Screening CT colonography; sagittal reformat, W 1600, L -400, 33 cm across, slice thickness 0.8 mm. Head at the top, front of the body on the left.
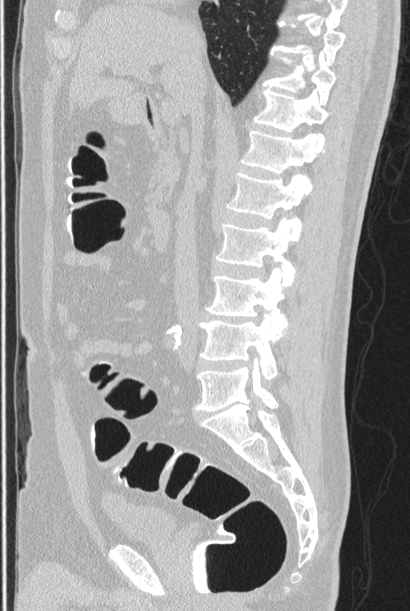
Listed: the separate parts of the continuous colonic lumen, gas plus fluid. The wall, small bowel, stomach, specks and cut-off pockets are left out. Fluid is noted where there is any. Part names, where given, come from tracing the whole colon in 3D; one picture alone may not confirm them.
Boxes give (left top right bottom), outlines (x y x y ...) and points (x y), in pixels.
The fluid lies against the anterior wall of the bowel, so the patient is prone (face down).
The plane lies 2 cm right of the midline. The open lumen of the colon shows in 11 places.
1. Transverse colon: (67 146 106 187); 2.1 cm wide; fluid fills about 10%, tagged bright, near 520 HU, up to 6 mm deep, fluid at (68 159 74 174) and (67 177 73 186).
2. Transverse colon: (67 200 124 252); 3.4 cm wide; fluid fills about 5%, contrast-tagged, about 430 HU, up to 6 mm deep, fluid at (67 209 74 238).
3. Transverse colon: (68 193 104 202); 0.7 cm wide; about 15% fluid, contrast-tagged, about 520 HU, up to 4 mm deep, fluid at (68 195 72 202).
4. Transverse colon: (87 133 103 147); 1.0 cm wide.
5. Sigmoid colon: outline (101 364 107 364 109 366 105 372 108 376 113 373 117 373 102 387 99 388 98 387 102 380 91 380 90 372 94 366); 1.2 cm wide.
6. Sigmoid colon: (91 418 129 460); 2.8 cm wide; about 10% fluid, tagged (580 HU), up to 4 mm deep, fluid at (91 427 95 450).
7. Sigmoid colon: outline (125 379 131 379 142 384 139 387 140 399 143 399 150 390 154 393 156 402 149 411 130 418 125 416 127 413 125 409 115 408 105 399 113 389); 2.1 cm wide.
8. Sigmoid colon: outline (145 442 146 451 150 451 157 443 167 445 173 450 159 473 157 488 154 490 146 490 135 485 130 486 127 477 125 475 121 476 123 468 129 464 137 448); 2.6 cm wide; gas-filled; some tagged residue lies along the wall.
9. Upper rectum or lowest sigmoid colon: outline (184 453 197 457 199 461 190 478 177 492 176 496 171 497 166 492 167 484 178 458); 1.7 cm wide; gas-filled; some tagged residue lies along the wall.
10. Upper rectum or lowest sigmoid colon: outline (208 466 234 478 249 493 242 501 213 518 183 503 183 499 195 484 198 476); 3.5 cm wide.
11. Rectum: (191 502 285 591); 4.0 cm wide; about 15% fluid, contrast-tagged, about 630 HU, up to 16 mm deep, fluid at (218 522 227 533) and (191 543 210 591).